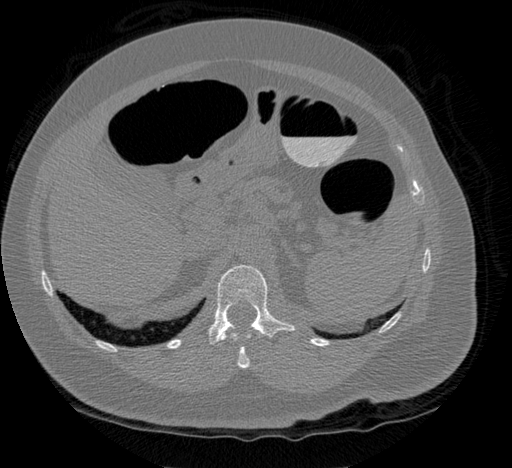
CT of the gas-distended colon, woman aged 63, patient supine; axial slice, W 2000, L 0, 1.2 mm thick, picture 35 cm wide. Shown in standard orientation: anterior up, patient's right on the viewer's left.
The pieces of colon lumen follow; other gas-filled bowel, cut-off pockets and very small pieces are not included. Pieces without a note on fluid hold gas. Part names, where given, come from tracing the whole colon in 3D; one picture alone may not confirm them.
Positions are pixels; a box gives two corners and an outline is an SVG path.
Height: about 12 cm above the iliac crests. The open lumen of the colon shows in 3 places.
Colon, on the patient's right, at x1=109 y1=80 x2=246 y2=164: 4.9 cm wide. Colon, on the patient's left, at x1=281 y1=97 x2=356 y2=135: 2.2 cm wide, gas-filled; some tagged residue lies along the wall. Colon, on the patient's left, at x1=321 y1=159 x2=392 y2=220: 3.5 cm wide.